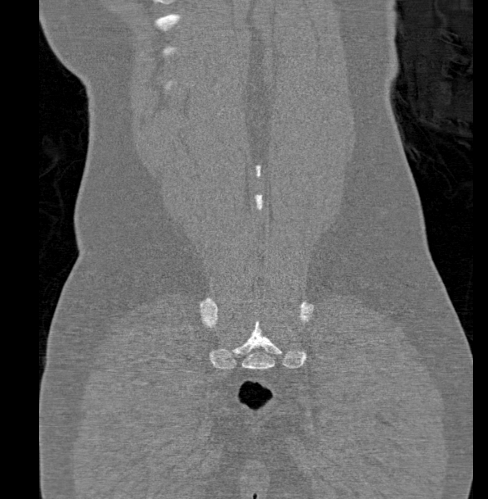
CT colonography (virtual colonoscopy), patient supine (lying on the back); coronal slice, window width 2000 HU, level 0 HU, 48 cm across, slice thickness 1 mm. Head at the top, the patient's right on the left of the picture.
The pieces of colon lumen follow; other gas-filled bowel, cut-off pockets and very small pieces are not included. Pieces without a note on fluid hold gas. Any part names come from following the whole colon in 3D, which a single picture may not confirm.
Pixels: a box is [left, top, right, bottom], an outline [x, y, x, y, ...], a point [x, y].
Colon lumen: one piece.
1. Rectum, near the midline: [239, 382, 271, 408]; 2.2 cm wide.